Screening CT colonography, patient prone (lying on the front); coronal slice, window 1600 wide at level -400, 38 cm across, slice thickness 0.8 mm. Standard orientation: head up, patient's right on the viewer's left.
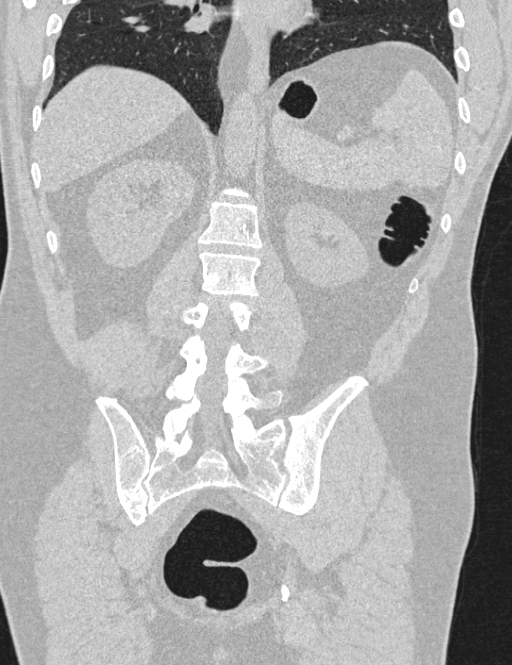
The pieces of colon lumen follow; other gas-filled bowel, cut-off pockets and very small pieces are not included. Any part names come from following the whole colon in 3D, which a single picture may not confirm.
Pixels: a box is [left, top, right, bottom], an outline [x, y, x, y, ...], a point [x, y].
2 separate pieces of colon lumen.
Rectum near the sigmoid colon at [164, 510, 255, 609]: 3.6 cm wide, no fluid. Descending colon, on the patient's left, at outline [401, 197, 407, 197, 420, 204, 429, 221, 426, 223, 428, 228, 425, 231, 426, 236, 419, 237, 423, 244, 420, 246, 414, 244, 412, 246, 414, 250, 399, 264, 393, 265, 383, 259, 379, 242, 382, 238, 395, 239, 385, 233, 385, 230, 391, 232, 394, 230, 386, 225, 386, 221, 393, 213, 391, 207, 394, 204, 400, 204]: 2.6 cm wide, no fluid.